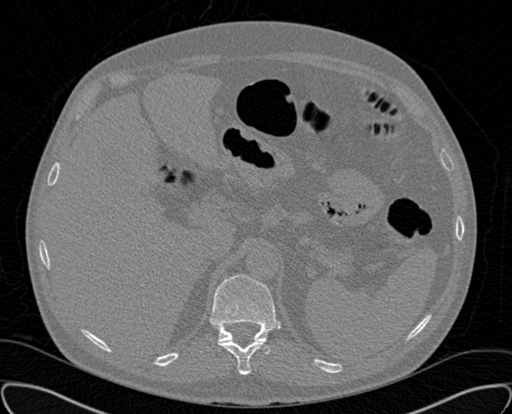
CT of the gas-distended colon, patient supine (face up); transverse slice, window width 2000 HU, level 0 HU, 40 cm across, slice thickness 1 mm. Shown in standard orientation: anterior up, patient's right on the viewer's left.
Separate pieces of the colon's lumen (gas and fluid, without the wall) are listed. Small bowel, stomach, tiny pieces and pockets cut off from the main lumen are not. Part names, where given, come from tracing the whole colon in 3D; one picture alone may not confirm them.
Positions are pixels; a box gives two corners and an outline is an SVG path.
The slice lies about 16 cm above the top of the iliac crests. The open lumen of the colon shows in 3 places.
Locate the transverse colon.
Near the midline, x1=237 y1=80 x2=295 y2=135, 3.5 cm wide, no fluid; on the patient's left, outline M310 103L313 104L312 111L315 116L318 111L325 114L328 117L322 129H316L314 119L315 117L313 115L308 120L304 118L306 107Z, 0.9 cm wide, filled with gas.
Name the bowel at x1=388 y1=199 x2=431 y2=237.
Descending colon near the left colic (splenic) flexure, 2.5 cm wide, gas only.